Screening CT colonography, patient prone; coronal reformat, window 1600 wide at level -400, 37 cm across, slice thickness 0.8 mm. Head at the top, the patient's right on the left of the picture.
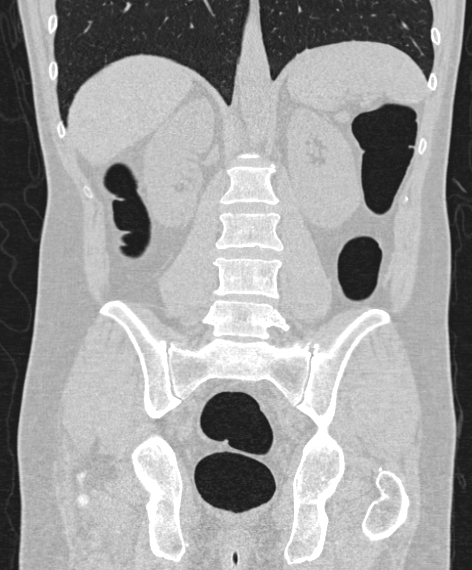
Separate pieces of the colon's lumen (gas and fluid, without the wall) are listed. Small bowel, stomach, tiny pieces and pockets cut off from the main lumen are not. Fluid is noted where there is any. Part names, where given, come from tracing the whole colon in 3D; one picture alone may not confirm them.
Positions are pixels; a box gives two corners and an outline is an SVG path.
The open lumen of the colon shows in 5 places.
Colon, on the patient's right, at outline M118 164L123 165L134 180L135 191L149 222L147 242L136 256L127 255L121 248L127 245L123 237L131 231L120 229L114 219L113 202H122L125 199L118 197L105 185L108 170Z: 2.4 cm wide. Rectum, near the midline, at x1=195 y1=452 x2=275 y2=512: 4.4 cm wide. Colon, near the midline, at x1=201 y1=392 x2=272 y2=453: 3.7 cm wide. Colon, on the patient's left, at x1=338 y1=237 x2=381 y2=299: 3.1 cm wide. Colon, on the patient's left, at x1=352 y1=104 x2=416 y2=213: 4.0 cm wide.